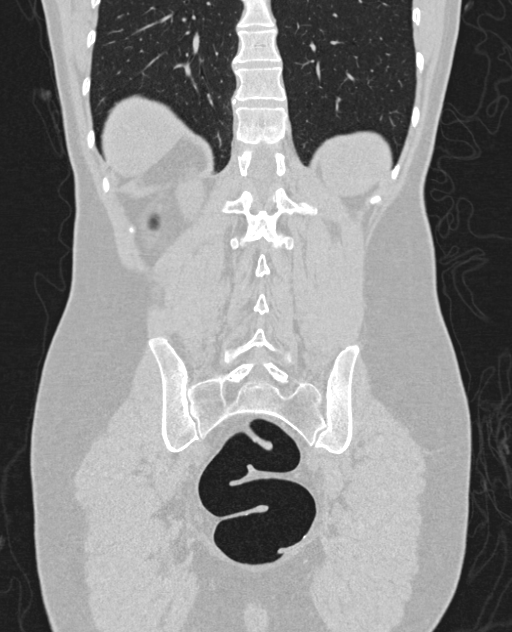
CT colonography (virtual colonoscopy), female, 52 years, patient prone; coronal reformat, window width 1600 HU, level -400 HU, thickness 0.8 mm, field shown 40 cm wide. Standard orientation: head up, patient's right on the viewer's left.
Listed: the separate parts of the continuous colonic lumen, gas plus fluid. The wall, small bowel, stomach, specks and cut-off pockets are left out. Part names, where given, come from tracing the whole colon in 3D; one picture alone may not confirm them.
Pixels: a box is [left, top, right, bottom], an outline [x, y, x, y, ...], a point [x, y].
One piece of colon lumen.
Stretch from the rectum to the sigmoid colon, across the midline, at outline [254, 420, 271, 423, 290, 437, 299, 453, 298, 462, 284, 471, 258, 469, 248, 463, 245, 474, 229, 480, 228, 485, 234, 487, 259, 479, 294, 482, 311, 496, 315, 512, 307, 531, 293, 544, 280, 546, 277, 558, 251, 563, 227, 555, 214, 535, 221, 521, 263, 513, 269, 506, 258, 504, 216, 515, 203, 504, 199, 483, 207, 466, 236, 434, 245, 434, 266, 451, 273, 449, 272, 441, 251, 427]: 3.8 cm wide, no fluid.